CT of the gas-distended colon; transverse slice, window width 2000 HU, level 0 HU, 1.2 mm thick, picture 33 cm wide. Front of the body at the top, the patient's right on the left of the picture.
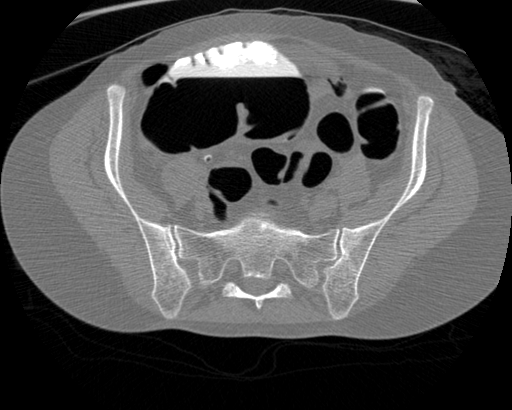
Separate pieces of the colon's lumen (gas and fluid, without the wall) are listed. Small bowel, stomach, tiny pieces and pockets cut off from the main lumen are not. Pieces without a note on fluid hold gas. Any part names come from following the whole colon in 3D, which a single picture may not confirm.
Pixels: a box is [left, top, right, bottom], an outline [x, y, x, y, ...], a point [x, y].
Patient prone (lying on the front): fluid settles along the front wall.
The slice lies about 5 cm below the top of the iliac crests. 3 separate pieces of colon lumen.
| Part | Side | Place | Width | Content |
| --- | --- | --- | --- | --- |
| loop of colon | on the patient's right | [141, 41, 308, 152] | 5.1 cm | 30% of it is fluid, tagged (1100 HU), up to 28 mm deep, fluid at [162, 41, 302, 84] |
| loop of colon | on the patient's left | [357, 88, 383, 108] | 1.0 cm | 30% of it is fluid, tagged (430 HU), up to 4 mm deep, fluid at [363, 88, 382, 94] |
| loop of colon | on the patient's left | [358, 105, 398, 158] | 2.2 cm | gas |
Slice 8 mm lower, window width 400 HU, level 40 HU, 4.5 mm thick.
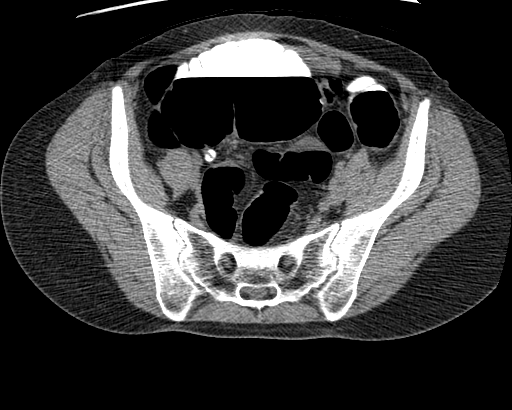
Colon lumen: 4 pieces.
| Part | Side | Place | Width | Content |
| --- | --- | --- | --- | --- |
| loop of colon | on the patient's right | outline [155, 113, 164, 123, 174, 139, 174, 145, 158, 143, 152, 137, 151, 121] | 1.1 cm | gas |
| loop of colon | across the midline | [162, 39, 319, 146] | 5.1 cm | about 30% fluid, contrast-tagged, about 1020 HU, up to 27 mm deep, fluid at [177, 39, 311, 80] |
| loop of colon | near the midline | outline [273, 183, 290, 188, 295, 193, 295, 197, 285, 203, 287, 211, 274, 230, 268, 234, 247, 237, 243, 228, 245, 212, 257, 199, 268, 192, 265, 187] | 2.1 cm | gas |
| loop of colon | on the patient's left | [351, 77, 397, 145] | 2.5 cm | 15% of it is fluid, contrast-tagged, about 810 HU, up to 12 mm deep, fluid at [351, 77, 385, 95] |
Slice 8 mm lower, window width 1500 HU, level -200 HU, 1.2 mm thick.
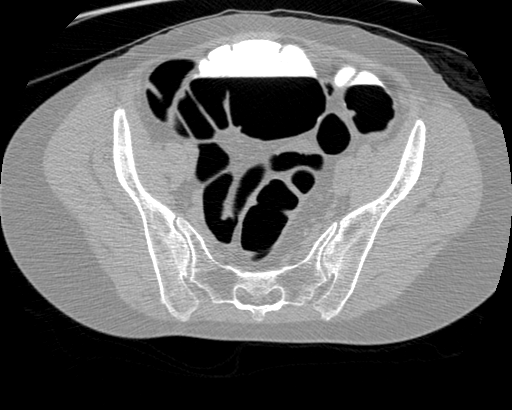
5 separate pieces of colon lumen.
| Part | Side | Place | Width | Content |
| --- | --- | --- | --- | --- |
| loop of colon | on the patient's right | outline [186, 92, 194, 102, 199, 112, 212, 128, 213, 131, 210, 137, 196, 137, 180, 112, 178, 105, 179, 102, 186, 97] | 1.2 cm | gas |
| loop of colon | across the midline | [190, 40, 324, 139] | 5.8 cm | 40% of it is fluid, tagged bright, near 960 HU, up to 27 mm deep, fluid at [194, 40, 316, 81] |
| loop of colon | near the midline | outline [273, 180, 281, 181, 296, 197, 297, 202, 293, 208, 279, 211, 287, 218, 269, 247, 258, 250, 262, 252, 245, 249, 241, 242, 244, 219, 250, 208, 259, 203, 257, 197, 261, 190] | 2.4 cm | gas |
| loop of colon | near the midline | [292, 171, 313, 192] | 1.1 cm | gas |
| loop of colon | on the patient's left | [345, 68, 393, 132] | 2.3 cm | fluid fills about 20%, contrast-tagged, about 860 HU, up to 12 mm deep, fluid at [347, 71, 383, 89] |